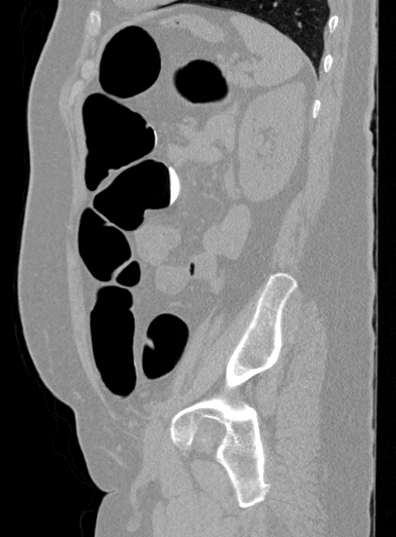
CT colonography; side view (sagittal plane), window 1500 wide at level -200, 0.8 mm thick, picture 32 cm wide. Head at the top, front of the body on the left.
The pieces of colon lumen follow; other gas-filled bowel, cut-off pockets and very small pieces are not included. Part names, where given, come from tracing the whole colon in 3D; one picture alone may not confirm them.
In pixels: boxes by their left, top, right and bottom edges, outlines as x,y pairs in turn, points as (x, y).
The fluid lies against the back wall of the bowel, so the patient is supine.
The plane lies 7 cm left of the midline. Colon lumen: 8 pieces.
1. Sigmoid colon: outline (87,209,98,215,104,221,102,224,104,226,117,229,124,236,130,251,129,257,111,272,110,279,106,281,96,278,91,273,80,254,79,228,82,214); 3.7 cm wide; gas only.
2. Transverse colon: outline (94,94,106,96,140,115,145,121,144,127,152,130,153,146,141,157,116,169,109,168,91,190,85,178,89,150,83,106,87,97); 4.8 cm wide; filled with gas.
3. Sigmoid colon: (l=91, t=287, r=135, b=396); 3.6 cm wide; gas only.
4. Transverse colon: outline (147,160,173,170,178,180,178,192,165,207,146,208,135,228,124,229,97,210,94,199,120,173); 3.9 cm wide; about 10% fluid, tagged bright, near 860 HU, up to 11 mm deep, fluid at (l=166, t=167, r=178, b=203).
5. Left colic (splenic) flexure: (l=100, t=26, r=159, b=97); 4.8 cm wide; gas only.
6. Sigmoid colon: (l=117, t=261, r=139, b=286); 1.5 cm wide; filled with gas.
7. Sigmoid colon near the descending colon: (l=143, t=314, r=187, b=377); 2.9 cm wide; gas-filled, no fluid.
8. Descending colon: (l=175, t=60, r=226, b=101); 3.4 cm wide; filled with gas.